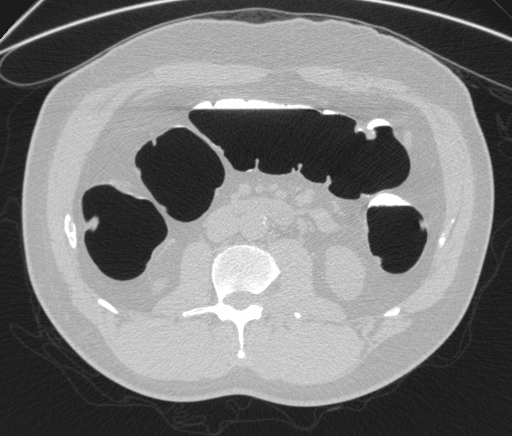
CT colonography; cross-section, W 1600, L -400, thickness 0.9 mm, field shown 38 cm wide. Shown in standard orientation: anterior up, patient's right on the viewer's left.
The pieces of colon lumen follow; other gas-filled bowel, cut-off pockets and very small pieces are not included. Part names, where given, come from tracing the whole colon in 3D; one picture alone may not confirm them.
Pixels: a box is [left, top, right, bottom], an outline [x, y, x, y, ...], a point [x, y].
The fluid lies against the front wall of the bowel, so the patient is prone.
Height: about 8 cm above the top of the iliac crests. The open lumen of the colon shows in 4 places.
| Part | Side | Place | Width | Content |
| --- | --- | --- | --- | --- |
| ascending colon | on the patient's right | [83, 186, 166, 279] | 4.5 cm | filled with gas |
| transverse colon | on the patient's right | [136, 128, 223, 221] | 5.4 cm | gas only |
| transverse colon | on the patient's left | outline [224, 99, 306, 105, 322, 116, 344, 116, 354, 121, 353, 132, 362, 133, 368, 141, 377, 137, 373, 121, 386, 121, 406, 153, 407, 175, 394, 186, 346, 198, 329, 189, 329, 174, 322, 182, 306, 177, 301, 172, 301, 162, 288, 172, 270, 173, 259, 168, 260, 160, 256, 157, 253, 167, 237, 169, 225, 150, 189, 117, 199, 103] | 4.7 cm | about 10% fluid, contrast-tagged, about 560 HU, up to 10 mm deep, fluid at [194, 99, 310, 111] and [373, 119, 388, 127] |
| descending colon | on the patient's left | [367, 194, 426, 272] | 3.8 cm | about 10% fluid, tagged (860 HU), up to 10 mm deep, fluid at [370, 194, 409, 207] |